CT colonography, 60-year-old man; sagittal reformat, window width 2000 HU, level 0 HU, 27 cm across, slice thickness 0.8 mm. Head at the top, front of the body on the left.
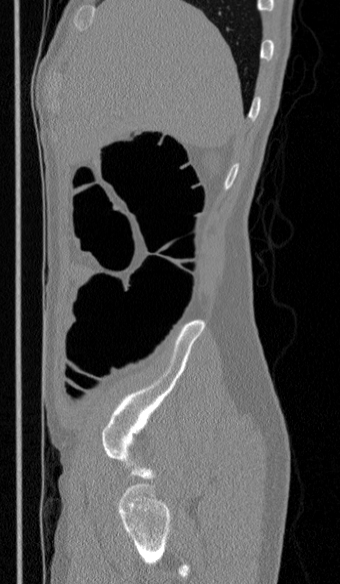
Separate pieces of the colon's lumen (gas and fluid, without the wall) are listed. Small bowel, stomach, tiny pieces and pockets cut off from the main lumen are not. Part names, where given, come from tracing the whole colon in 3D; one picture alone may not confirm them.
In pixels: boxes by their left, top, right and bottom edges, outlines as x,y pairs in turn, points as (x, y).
Position: prone (face down), as the fluid layers on the front side.
The plane lies 11 cm right of the midline. The open lumen of the colon shows in 4 places.
Stretch from the ascending colon to the cecum at outline (152,255,191,275,190,297,181,316,146,356,120,367,112,365,103,375,83,370,68,358,66,365,72,371,96,382,83,387,66,375,65,392,55,389,54,340,67,316,65,303,70,299,75,302,79,289,100,274,120,280,126,292,131,286,130,277): 6.2 cm wide, 10% of it is fluid, not tagged, about 40 HU, fluid at (l=52, t=299, r=75, b=394). Transverse colon at outline (83,167,90,170,93,180,77,185,77,193,99,185,112,210,124,215,129,223,133,252,124,268,105,267,91,251,81,248,81,240,75,233,74,207,69,207,64,191,66,179): 3.7 cm wide, about 5% fluid, untagged (10 HU), up to 11 mm deep, fluid at (l=64, t=175, r=77, b=208). Cecum at (l=66, t=384, r=82, b=397): 0.7 cm wide, gas-filled, no fluid. Ascending colon near the hepatic flexure at outline (144,132,160,133,156,142,159,147,167,135,181,144,187,161,178,168,190,165,198,180,190,188,202,187,203,205,192,215,194,223,188,233,193,234,192,257,160,253,179,237,149,251,136,215,104,179,102,169,96,167,96,156,99,154,101,160,104,148,115,142,132,141): 5.2 cm wide, under 5% fluid, up to 5 mm deep, fluid at (l=95, t=154, r=101, b=169).